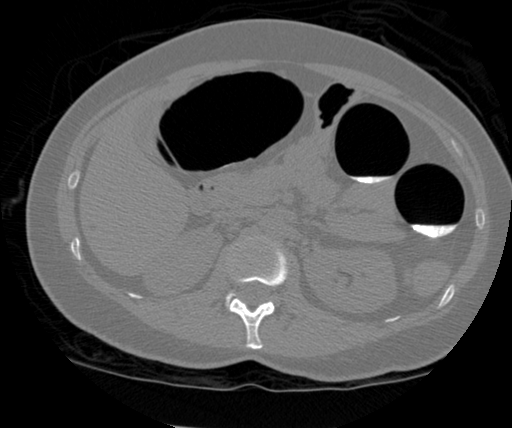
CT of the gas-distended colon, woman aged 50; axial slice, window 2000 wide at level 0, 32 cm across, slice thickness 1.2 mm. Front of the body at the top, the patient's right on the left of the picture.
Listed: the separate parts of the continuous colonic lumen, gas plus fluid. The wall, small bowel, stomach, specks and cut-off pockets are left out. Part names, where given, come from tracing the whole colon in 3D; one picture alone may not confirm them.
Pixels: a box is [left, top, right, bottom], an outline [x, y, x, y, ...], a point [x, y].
Position: supine (lying on the back), as the fluid layers on the posterior side.
Height: about 10 cm above the iliac crests. 3 separate pieces of colon lumen.
Right colic (hepatic) flexure, near the midline, at [160, 72, 302, 170]: 5.3 cm wide, gas only. Transverse colon, on the patient's left, at [335, 104, 408, 182]: 4.5 cm wide, about 5% fluid, contrast-tagged, about 840 HU, up to 5 mm deep, fluid at [351, 175, 390, 182]. Descending colon near the left colic (splenic) flexure, on the patient's left, at [395, 164, 463, 237]: 4.0 cm wide, 15% of it is fluid, tagged bright, near 1150 HU, up to 10 mm deep, fluid at [411, 222, 456, 237].